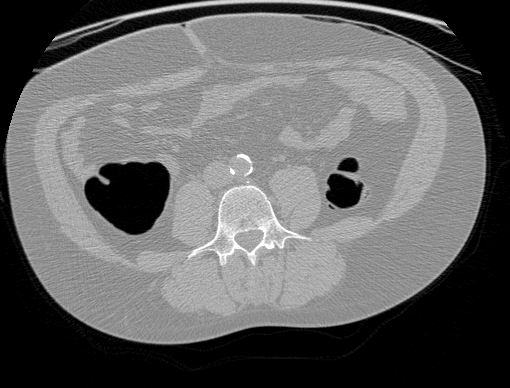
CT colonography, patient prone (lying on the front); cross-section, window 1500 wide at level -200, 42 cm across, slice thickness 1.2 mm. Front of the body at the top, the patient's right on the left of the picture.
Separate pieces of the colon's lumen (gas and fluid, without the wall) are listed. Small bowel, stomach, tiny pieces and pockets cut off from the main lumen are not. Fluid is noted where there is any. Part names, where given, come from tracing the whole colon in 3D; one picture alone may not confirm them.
Pixels: a box is [left, top, right, bottom], an outline [x, y, x, y, ...], a point [x, y].
Level: about 1 cm above the iliac crests. The open lumen of the colon shows in 3 places.
1. Cecum, on the patient's right: [85, 162, 168, 233]; 4.8 cm wide.
2. Descending colon, on the patient's left: [326, 174, 361, 207]; 2.2 cm wide.
3. Descending colon near the sigmoid colon, on the patient's left: [338, 158, 357, 171]; 0.9 cm wide.